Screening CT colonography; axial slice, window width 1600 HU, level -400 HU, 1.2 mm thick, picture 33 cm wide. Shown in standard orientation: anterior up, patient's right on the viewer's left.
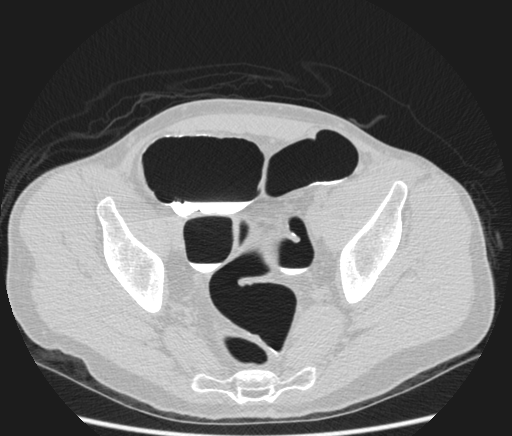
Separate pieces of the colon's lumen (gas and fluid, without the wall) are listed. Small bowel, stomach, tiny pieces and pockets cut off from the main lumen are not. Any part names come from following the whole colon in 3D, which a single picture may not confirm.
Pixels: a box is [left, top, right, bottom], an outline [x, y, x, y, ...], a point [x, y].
Patient supine (lying on the back): fluid settles along the posterior wall.
Level: about 10 cm below the iliac crests. 6 separate pieces of colon lumen.
| Part | Side | Place | Width | Content |
| --- | --- | --- | --- | --- |
| cecum | on the patient's right | [143, 137, 263, 215] | 4.8 cm | about 10% fluid, tagged (1310 HU), up to 11 mm deep, fluid at [165, 199, 250, 215] |
| sigmoid colon | on the patient's right | [184, 217, 231, 272] | 3.0 cm | fluid fills about 10%, tagged (1130 HU), up to 8 mm deep, fluid at [190, 261, 219, 272] |
| sigmoid colon near the rectum | near the midline | outline [249, 254, 255, 254, 267, 270, 240, 276, 236, 280, 238, 286, 281, 285, 289, 289, 295, 299, 290, 324, 277, 350, 258, 333, 226, 316, 211, 297, 213, 275, 240, 256] | 3.4 cm | no fluid |
| rectosigmoid region | near the midline | [226, 338, 265, 362] | 1.3 cm | gas only |
| sigmoid colon | on the patient's left | outline [323, 130, 337, 133, 354, 147, 357, 161, 352, 171, 334, 184, 310, 182, 279, 195, 269, 194, 266, 185, 270, 159, 297, 142, 314, 141] | 3.1 cm | under 5% fluid, tagged bright, near 750 HU, up to 4 mm deep, fluid at [324, 179, 341, 184] |
| sigmoid colon | near the midline | outline [292, 218, 297, 218, 302, 222, 313, 252, 312, 258, 305, 267, 305, 270, 297, 273, 287, 273, 280, 269, 282, 267, 280, 262, 282, 242, 289, 240, 296, 244, 301, 240, 290, 228, 290, 220] | 1.9 cm | fluid fills about 10%, contrast-tagged, about 920 HU, up to 5 mm deep, fluid at [280, 266, 305, 273] |